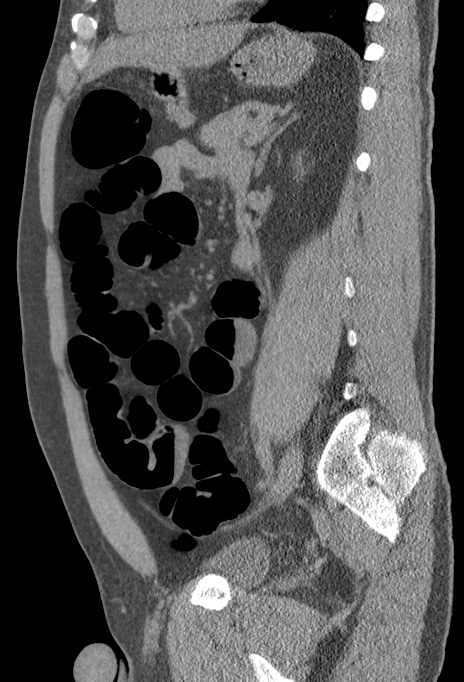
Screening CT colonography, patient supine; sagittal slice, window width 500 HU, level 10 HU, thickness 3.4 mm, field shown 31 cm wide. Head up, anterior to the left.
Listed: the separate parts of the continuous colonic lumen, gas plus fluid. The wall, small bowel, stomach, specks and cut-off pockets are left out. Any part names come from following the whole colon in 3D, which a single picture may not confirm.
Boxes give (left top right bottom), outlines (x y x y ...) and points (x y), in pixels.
The plane lies 4 cm left of the midline. 4 separate pieces of colon lumen.
1. Transverse colon: (73 92 143 166); 3.5 cm wide; gas-filled, no fluid.
2. Sigmoid colon: (162 490 174 512); 0.6 cm wide; gas only.
3. Sigmoid colon: outline (223 476 232 480 236 478 242 484 247 494 247 504 244 508 237 511 233 517 218 520 210 531 201 530 198 535 192 532 190 527 177 522 174 515 182 490 191 489 192 499 195 501 199 498 210 500 215 494 214 490 202 488 199 483); 2.1 cm wide; gas only.
4. Sigmoid colon: (190 437 226 476); 1.6 cm wide; gas only.